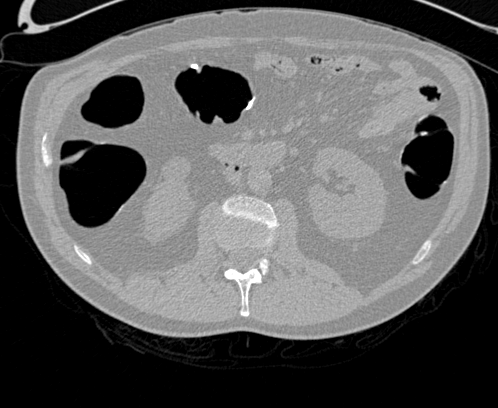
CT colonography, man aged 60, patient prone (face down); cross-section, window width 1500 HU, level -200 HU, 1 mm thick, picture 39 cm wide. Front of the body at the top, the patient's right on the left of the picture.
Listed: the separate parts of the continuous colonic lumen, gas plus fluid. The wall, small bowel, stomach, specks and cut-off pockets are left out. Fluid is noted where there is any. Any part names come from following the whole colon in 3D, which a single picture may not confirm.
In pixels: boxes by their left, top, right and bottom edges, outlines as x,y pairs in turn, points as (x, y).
The slice lies about 8 cm above the iliac crests. The open lumen of the colon shows in 4 places.
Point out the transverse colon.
On the patient's right, (l=81, t=76, r=143, b=127), 3.7 cm wide; near the midline, (l=175, t=64, r=251, b=122), 3.6 cm wide, a little fluid, tagged bright, near 1380 HU, up to 7 mm deep, fluid at (l=190, t=64, r=198, b=72).
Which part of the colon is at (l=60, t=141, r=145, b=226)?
Ascending colon, 4.8 cm wide.
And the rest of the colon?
Descending colon, on the patient's left, (l=402, t=116, r=453, b=198), 3.3 cm wide.
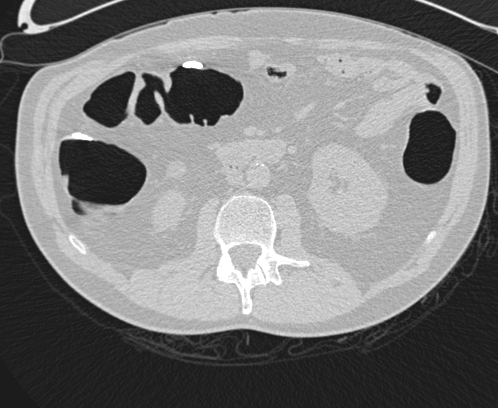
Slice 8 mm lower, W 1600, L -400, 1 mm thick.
4 separate pieces of colon lumen.
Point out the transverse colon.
On the patient's right, outline (127,72,133,73,134,78,124,109,125,116,113,126,107,126,89,116,84,111,84,106,90,100,93,92,106,81), 2.8 cm wide; on the patient's right, outline (190,61,200,63,203,70,225,74,240,84,242,97,236,108,230,114,220,114,214,124,208,124,206,118,202,119,202,125,197,123,192,113,188,114,188,122,179,122,166,110,164,98,154,89,153,99,160,112,151,122,145,123,136,114,139,94,146,86,143,75,159,79,167,94,173,82,171,73), 3.8 cm wide, under 5% fluid, contrast-tagged, about 2540 HU, up to 8 mm deep, fluid at (l=182, t=61, r=203, b=70).
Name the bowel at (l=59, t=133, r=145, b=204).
Ascending colon, 4.7 cm wide, 5% of it is fluid, tagged (1210 HU), up to 7 mm deep, fluid at (l=63, t=133, r=93, b=141).
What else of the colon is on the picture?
Descending colon, on the patient's left, (l=403, t=111, r=454, b=183), 3.7 cm wide.
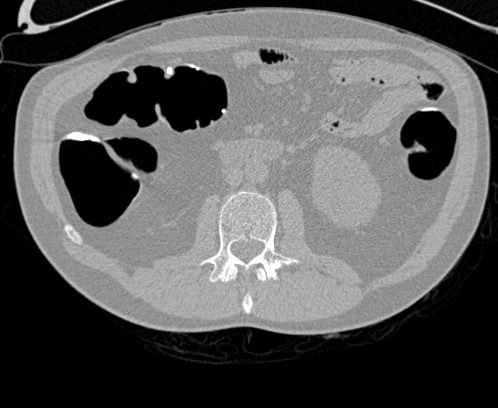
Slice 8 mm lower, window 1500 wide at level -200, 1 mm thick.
The open lumen of the colon shows in 4 places.
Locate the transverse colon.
On the patient's right, (l=85, t=64, r=226, b=131), 4.0 cm wide, under 5% fluid, contrast-tagged, about 640 HU, up to 5 mm deep, fluid at (l=191, t=65, r=200, b=70).
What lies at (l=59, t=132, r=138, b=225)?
Ascending colon, 4.6 cm wide, 5% of it is fluid, tagged (1940 HU), up to 9 mm deep, fluid at (l=64, t=132, r=99, b=143).
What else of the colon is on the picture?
Ascending colon near the cecum, on the patient's right, outline (122,138,138,139,150,145,156,153,155,168,151,171,145,171,137,167,130,158,125,158,119,155,107,141,113,139,120,140), 1.9 cm wide.
Descending colon, on the patient's left, (l=401, t=107, r=455, b=178), 2.8 cm wide, a little fluid, contrast-tagged, about 570 HU, up to 4 mm deep, fluid at (l=421, t=107, r=438, b=111).